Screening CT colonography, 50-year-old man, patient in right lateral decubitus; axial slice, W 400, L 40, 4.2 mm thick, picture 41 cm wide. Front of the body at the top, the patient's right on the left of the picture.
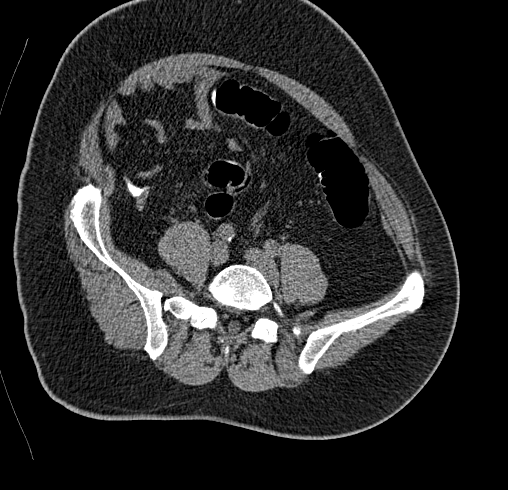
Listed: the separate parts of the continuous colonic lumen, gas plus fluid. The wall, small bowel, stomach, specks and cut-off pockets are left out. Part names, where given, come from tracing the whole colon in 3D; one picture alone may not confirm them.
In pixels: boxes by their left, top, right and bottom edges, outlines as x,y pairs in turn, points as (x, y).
The slice lies about 3 cm below the iliac crests. The open lumen of the colon shows in 3 places.
1. Sigmoid colon, near the midline: outline (227,81,235,81,238,91,246,87,253,92,262,94,270,101,279,104,279,109,261,125,248,120,244,112,223,110,217,104,217,93); 2.2 cm wide; gas only.
2. Sigmoid colon, on the patient's left: (l=269, t=115, r=287, b=134); 1.1 cm wide; filled with gas.
3. Sigmoid-descending junction, on the patient's left: outline (337,138,356,158,353,161,362,168,359,173,367,179,363,186,367,190,366,214,361,222,350,226,336,218,329,195,325,192,328,185,322,180,328,175,322,173,327,169,316,170,309,157,310,149,315,145); 3.0 cm wide; no fluid.
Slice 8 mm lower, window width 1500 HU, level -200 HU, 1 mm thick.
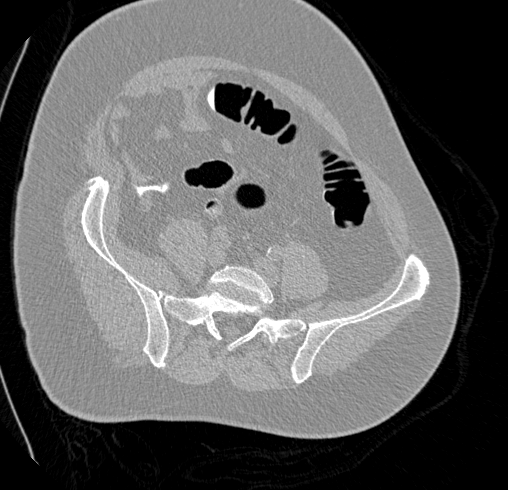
8 separate pieces of colon lumen.
1. Loop of colon, on the patient's right: (l=208, t=89, r=213, b=108); 0.5 cm wide; fluid-filled, almost no gas, contrast-tagged, about 960 HU.
2. Sigmoid colon, near the midline: (l=215, t=83, r=251, b=121); 2.4 cm wide; gas-filled, no fluid.
3. Sigmoid colon, near the midline: (l=237, t=184, r=264, b=207); 1.9 cm wide; no fluid.
4. Sigmoid colon, near the midline: outline (257,91,263,94,263,99,265,101,268,99,271,101,274,109,284,110,289,114,287,123,273,134,263,132,258,124,252,129,251,126,255,120,254,116,245,123,245,118); 2.0 cm wide; gas only.
5. Sigmoid colon, on the patient's left: (l=278, t=125, r=295, b=143); 0.9 cm wide; gas-filled, no fluid.
6. Sigmoid-descending junction, on the patient's left: (l=322, t=151, r=337, b=163); 0.5 cm wide; filled with gas.
7. Sigmoid-descending junction, on the patient's left: (l=324, t=170, r=369, b=227); 2.7 cm wide; gas-filled, no fluid.
8. Sigmoid-descending junction, on the patient's left: (l=325, t=161, r=353, b=170); 0.5 cm wide; filled with gas.
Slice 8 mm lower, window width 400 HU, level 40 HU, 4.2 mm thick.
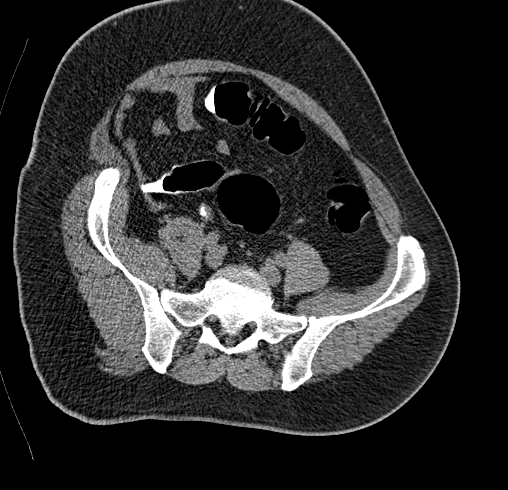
Colon lumen: 6 pieces.
1. Loop of colon, on the patient's right: (l=206, t=91, r=214, b=111); 0.6 cm wide; fluid-filled, almost no gas, contrast-tagged, about 1020 HU.
2. Sigmoid colon, near the midline: (l=215, t=83, r=248, b=123); 2.6 cm wide; gas only.
3. Sigmoid colon, near the midline: (l=220, t=176, r=277, b=229); 3.9 cm wide; no fluid.
4. Sigmoid colon, near the midline: (l=251, t=101, r=268, b=123); 0.3 cm wide; filled with gas.
5. Sigmoid colon, on the patient's left: outline (271,105,280,110,282,124,290,118,294,118,297,121,299,131,303,135,300,146,291,152,287,153,276,147,272,143,271,136,268,133,262,138,258,138,254,133,254,128); 2.3 cm wide; filled with gas.
6. Sigmoid colon near the descending colon, on the patient's left: outline (348,186,352,186,362,191,366,197,363,200,369,206,360,216,358,226,351,231,343,230,339,226,339,220,334,214,349,203,340,196,331,195,332,192); 1.7 cm wide; filled with gas.